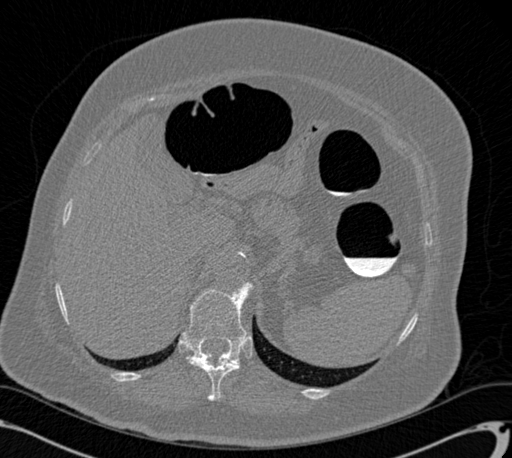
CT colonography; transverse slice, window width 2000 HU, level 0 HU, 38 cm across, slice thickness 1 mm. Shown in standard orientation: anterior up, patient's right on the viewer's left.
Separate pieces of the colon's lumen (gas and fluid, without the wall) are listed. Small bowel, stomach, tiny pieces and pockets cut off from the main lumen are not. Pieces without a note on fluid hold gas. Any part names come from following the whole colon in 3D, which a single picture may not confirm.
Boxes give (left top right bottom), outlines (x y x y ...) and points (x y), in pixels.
Position: supine (face up), as the fluid layers on the back side.
Height: about 14 cm above the iliac crests. 3 separate pieces of colon lumen.
1. Colonic loop, across the midline: (166 83 291 176); 4.8 cm wide; under 5% fluid, tagged bright, near 250 HU, up to 4 mm deep, fluid at (196 171 209 176).
2. Colonic loop, on the patient's left: (319 130 379 191); 4.1 cm wide; gas, with bright residue at its wall.
3. Colonic loop, on the patient's left: (337 203 399 277); 3.6 cm wide; about 25% fluid, tagged (970 HU), up to 17 mm deep, fluid at (344 255 396 277).